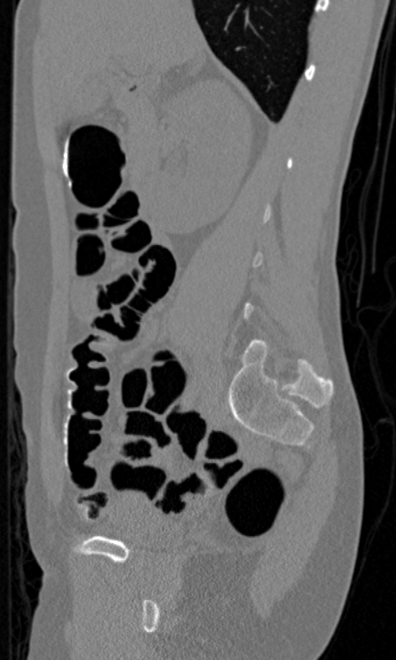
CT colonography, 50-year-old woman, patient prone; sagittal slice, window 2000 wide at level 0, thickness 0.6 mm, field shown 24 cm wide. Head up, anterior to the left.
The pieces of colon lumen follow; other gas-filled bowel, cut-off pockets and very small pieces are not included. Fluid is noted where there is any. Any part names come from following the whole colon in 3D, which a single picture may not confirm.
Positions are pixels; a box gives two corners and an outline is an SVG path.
The plane lies 4 cm right of the midline. Colon lumen: 2 pieces.
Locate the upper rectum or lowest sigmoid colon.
x1=226 y1=470 x2=282 y2=535, 3.0 cm wide.
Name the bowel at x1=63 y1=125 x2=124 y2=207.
Transverse colon, 3.5 cm wide, fluid fills about 5%, tagged (820 HU), up to 5 mm deep, fluid at x1=63 y1=141 x2=70 y2=179.